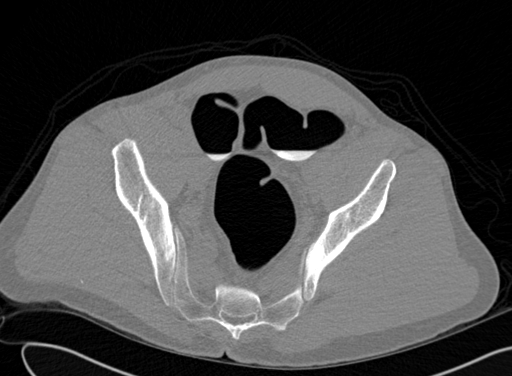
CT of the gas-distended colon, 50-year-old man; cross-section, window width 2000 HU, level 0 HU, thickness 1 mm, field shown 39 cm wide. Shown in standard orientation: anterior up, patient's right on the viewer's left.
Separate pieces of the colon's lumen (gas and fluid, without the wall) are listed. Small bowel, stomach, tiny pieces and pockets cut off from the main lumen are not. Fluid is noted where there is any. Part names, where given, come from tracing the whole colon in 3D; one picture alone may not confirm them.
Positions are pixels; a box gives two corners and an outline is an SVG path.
The fluid lies against the back wall of the bowel, so the patient is supine (lying on the back).
The slice lies about 9 cm below the iliac crests. The open lumen of the colon shows in 3 places.
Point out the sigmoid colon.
On the patient's right, x1=192 y1=93 x2=238 y2=160, 3.2 cm wide, about 5% fluid, contrast-tagged, about 710 HU, up to 7 mm deep, fluid at x1=206 y1=152 x2=228 y2=160; on the patient's left, outline M266 96L300 114L303 129L308 127L309 113L327 111L342 123V133L319 146L310 156L291 160L273 151L261 124L258 127L260 140L254 147L245 148V109Z, 2.8 cm wide, about 10% fluid, tagged bright, near 800 HU, up to 9 mm deep, fluid at x1=273 y1=149 x2=316 y2=160.
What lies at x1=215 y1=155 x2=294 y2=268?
Rectosigmoid region, 5.2 cm wide.